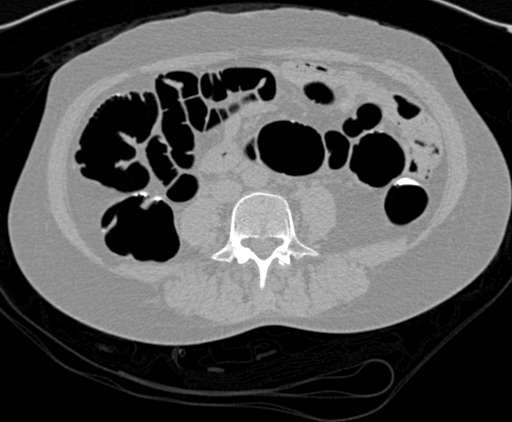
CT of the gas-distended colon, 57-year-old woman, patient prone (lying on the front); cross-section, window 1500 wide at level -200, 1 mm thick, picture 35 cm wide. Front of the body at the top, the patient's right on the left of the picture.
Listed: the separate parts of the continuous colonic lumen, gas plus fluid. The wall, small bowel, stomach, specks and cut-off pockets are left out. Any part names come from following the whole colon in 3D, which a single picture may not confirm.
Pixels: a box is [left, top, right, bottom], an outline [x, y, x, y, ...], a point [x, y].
Height: about 2 cm above the top of the iliac crests. Colon lumen: 5 pieces.
| Part | Side | Place | Width | Content |
| --- | --- | --- | --- | --- |
| transverse colon | on the patient's right | outline [131, 92, 144, 103, 144, 94, 150, 93, 156, 104, 156, 116, 142, 141, 124, 131, 116, 132, 134, 149, 134, 154, 128, 159, 120, 158, 113, 166, 125, 171, 136, 162, 148, 175, 143, 187, 123, 191, 84, 175, 81, 169, 86, 164, 78, 162, 76, 154, 82, 149, 81, 137, 98, 109, 115, 96, 130, 101] | 2.7 cm | gas-filled, no fluid |
| ascending colon | on the patient's right | [102, 196, 178, 260] | 3.4 cm | gas, with bright residue at its wall |
| sigmoid colon | near the midline | [258, 121, 323, 175] | 3.4 cm | no fluid |
| sigmoid colon | on the patient's left | [350, 133, 404, 186] | 3.2 cm | gas only |
| descending colon | on the patient's left | [385, 178, 426, 223] | 2.6 cm | 10% of it is fluid, tagged (930 HU), up to 7 mm deep, fluid at [396, 178, 419, 187] |